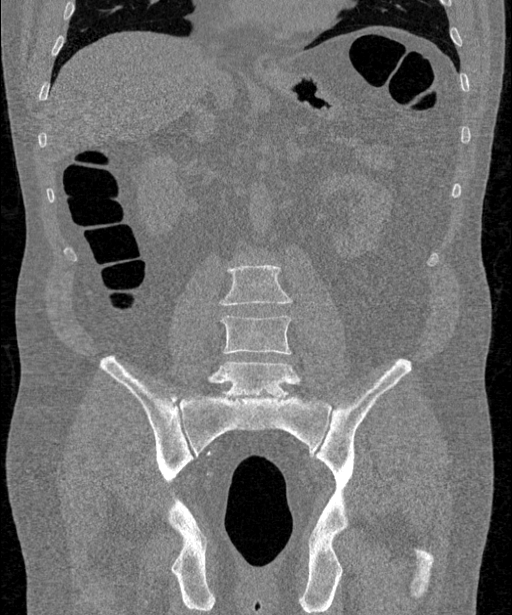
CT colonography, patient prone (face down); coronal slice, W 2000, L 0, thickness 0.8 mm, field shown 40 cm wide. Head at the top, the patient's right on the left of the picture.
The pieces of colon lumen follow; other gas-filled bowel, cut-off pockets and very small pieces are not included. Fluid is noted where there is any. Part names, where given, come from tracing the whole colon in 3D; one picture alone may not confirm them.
Boxes give (left top right bottom), outlines (x y x y ...) and points (x y), in pixels.
The open lumen of the colon shows in 9 places.
1. Ascending colon near the hepatic flexure, on the patient's right: (63 165 122 225); 3.1 cm wide.
2. Hepatic flexure running into the ascending colon, on the patient's right: (76 151 107 163); 0.9 cm wide.
3. Ascending colon, on the patient's right: (84 225 138 263); 2.7 cm wide.
4. Ascending colon, on the patient's right: (102 260 144 289); 2.0 cm wide.
5. Ascending colon, on the patient's right: (111 294 132 307); 1.1 cm wide.
6. Rectum, near the midline: (225 456 291 565); 5.0 cm wide.
7. Descending colon near the splenic flexure, on the patient's left: (350 35 404 86); 3.4 cm wide.
8. Descending colon, on the patient's left: outline (411 52 420 54 423 59 428 61 433 78 425 89 413 95 406 102 399 102 392 96 389 84 404 58); 2.7 cm wide.
9. Descending colon, on the patient's left: (413 93 435 108); 0.9 cm wide.